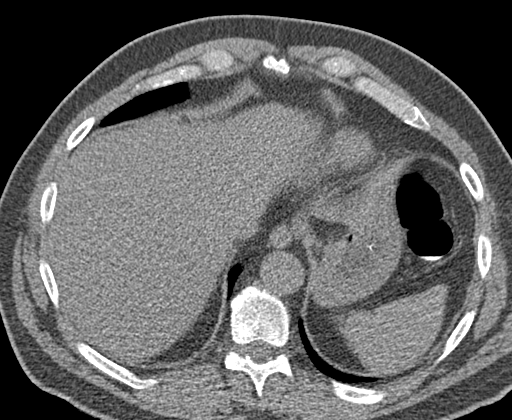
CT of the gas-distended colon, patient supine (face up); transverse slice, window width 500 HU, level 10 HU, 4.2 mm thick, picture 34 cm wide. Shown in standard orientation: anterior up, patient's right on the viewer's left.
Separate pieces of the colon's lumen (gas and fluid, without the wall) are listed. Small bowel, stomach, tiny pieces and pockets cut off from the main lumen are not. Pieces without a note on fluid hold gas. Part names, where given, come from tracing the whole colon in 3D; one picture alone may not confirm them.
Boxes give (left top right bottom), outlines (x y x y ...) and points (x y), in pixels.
Level: about 18 cm above the top of the iliac crests. One piece of colon lumen.
1. Left colic (splenic) flexure, on the patient's left: (399 182 450 254); 2.4 cm wide.